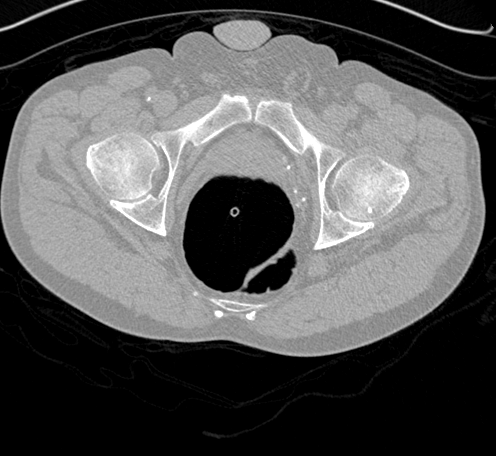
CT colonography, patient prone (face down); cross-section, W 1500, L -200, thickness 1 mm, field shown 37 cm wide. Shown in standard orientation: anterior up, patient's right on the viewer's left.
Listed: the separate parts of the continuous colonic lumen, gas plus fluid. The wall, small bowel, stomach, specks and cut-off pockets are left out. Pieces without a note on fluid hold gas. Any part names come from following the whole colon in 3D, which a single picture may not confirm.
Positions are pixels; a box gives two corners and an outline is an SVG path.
Level: about 14 cm below the top of the iliac crests. The open lumen of the colon shows in 2 places.
Rectum, across the midline, at x1=183 y1=177 x2=293 y2=291: 6.9 cm wide. Rectum, near the midline, at outline M290 251L294 256V263L290 268L291 272L286 282L275 289H271L267 286L262 292H249L244 290L248 287L249 282L260 272L266 267L276 264L279 259H282Z: 1.8 cm wide.